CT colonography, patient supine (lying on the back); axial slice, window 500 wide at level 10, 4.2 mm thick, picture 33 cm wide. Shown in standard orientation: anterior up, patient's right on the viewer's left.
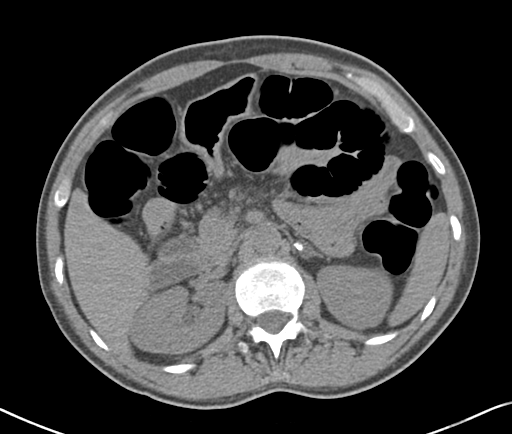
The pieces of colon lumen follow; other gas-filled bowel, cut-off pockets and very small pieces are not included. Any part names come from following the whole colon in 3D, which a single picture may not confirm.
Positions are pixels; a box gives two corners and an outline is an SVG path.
Level: about 11 cm above the top of the iliac crests. Colon lumen: 6 pieces.
Colonic loop, on the patient's right, at x1=86 y1=141 x2=145 y2=194: 2.8 cm wide, gas-filled, no fluid. Colonic loop, on the patient's right, at x1=90 y1=197 x2=129 y2=215: 1.0 cm wide, no fluid. Colonic loop, on the patient's right, at x1=113 y1=103 x2=174 y2=154: 3.1 cm wide, gas-filled, no fluid. Colonic loop, near the midline, at x1=230 y1=119 x2=275 y2=170: 2.7 cm wide, filled with gas. Colonic loop, on the patient's left, at x1=363 y1=222 x2=415 y2=272: 2.1 cm wide, gas only. Colonic loop, on the patient's left, at x1=391 y1=162 x2=429 y2=225: 2.1 cm wide, gas-filled, no fluid.